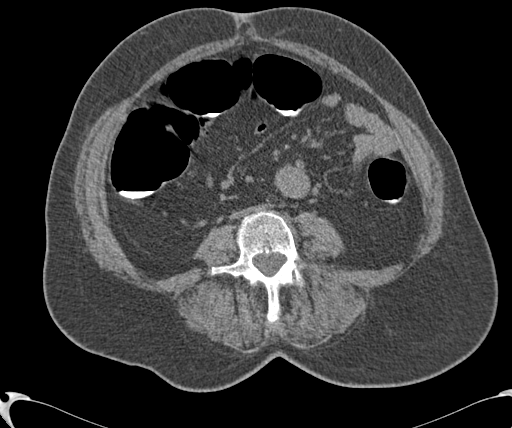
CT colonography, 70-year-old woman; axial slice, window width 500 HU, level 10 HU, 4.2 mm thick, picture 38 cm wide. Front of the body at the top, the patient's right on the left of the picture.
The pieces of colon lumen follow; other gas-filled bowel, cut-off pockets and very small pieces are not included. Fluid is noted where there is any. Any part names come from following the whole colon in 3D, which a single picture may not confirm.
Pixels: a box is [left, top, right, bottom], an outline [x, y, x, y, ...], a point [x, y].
Patient supine (lying on the back): fluid settles along the back wall.
Height: about 1 cm above the top of the iliac crests. Colon lumen: 6 pieces.
1. Ascending colon near the cecum, on the patient's right: outline [140, 109, 150, 123, 159, 125, 183, 145, 188, 155, 177, 175, 162, 179, 149, 194, 130, 197, 121, 194, 114, 184, 112, 162, 116, 143, 130, 115]; 4.5 cm wide; about 5% fluid, tagged bright, near 800 HU, up to 7 mm deep, fluid at [119, 189, 151, 197].
2. Cecum near the ascending colon, on the patient's right: outline [157, 107, 162, 107, 167, 110, 174, 110, 182, 114, 186, 118, 189, 125, 190, 142, 187, 142, 183, 138, 169, 119, 162, 119, 156, 116, 153, 110]; 1.1 cm wide.
3. Transverse colon, on the patient's right: [167, 61, 236, 113]; 3.5 cm wide; gas-filled; some tagged residue lies along the wall.
4. Transverse colon, near the midline: [236, 61, 249, 85]; 1.0 cm wide.
5. Transverse colon, near the midline: [254, 56, 320, 115]; 3.4 cm wide; a little fluid, tagged (890 HU), up to 6 mm deep, fluid at [279, 108, 295, 115].
6. Descending colon near the sigmoid colon, on the patient's left: [369, 159, 403, 198]; 2.5 cm wide.